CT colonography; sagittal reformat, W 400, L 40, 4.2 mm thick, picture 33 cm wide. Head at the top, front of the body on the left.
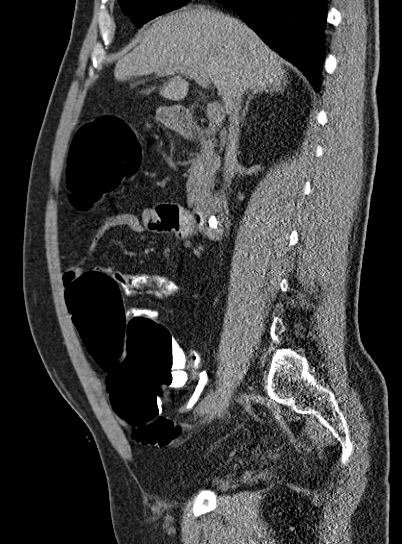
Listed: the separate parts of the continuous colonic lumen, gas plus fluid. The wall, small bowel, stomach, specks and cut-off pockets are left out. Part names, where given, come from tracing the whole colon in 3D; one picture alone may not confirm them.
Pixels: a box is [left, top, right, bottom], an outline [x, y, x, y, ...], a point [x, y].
Patient supine (face up): fluid settles along the posterior wall.
The plane lies 4 cm right of the midline. The open lumen of the colon shows in 5 places.
Sigmoid colon at [66, 273, 123, 362]: 4.1 cm wide, gas-filled, no fluid. Transverse colon at [68, 116, 139, 200]: 4.0 cm wide, gas only. Transverse colon at [72, 197, 86, 206]: 0.5 cm wide, gas only. Cecum at outline [137, 318, 161, 326, 183, 355, 180, 368, 166, 368, 160, 373, 185, 375, 181, 384, 155, 383, 157, 412, 139, 424, 130, 422, 115, 410, 108, 389, 110, 376, 129, 358, 129, 325]: 3.8 cm wide, fluid fills about 10%, tagged (940 HU), up to 12 mm deep, fluid at [170, 339, 184, 368] and [170, 372, 185, 384]. Sigmoid colon at outline [158, 419, 164, 419, 172, 424, 172, 434, 163, 444, 160, 444, 159, 440, 156, 440, 154, 443, 150, 441, 144, 442, 140, 437, 137, 437, 139, 431, 151, 427]: 1.8 cm wide, filled with gas.